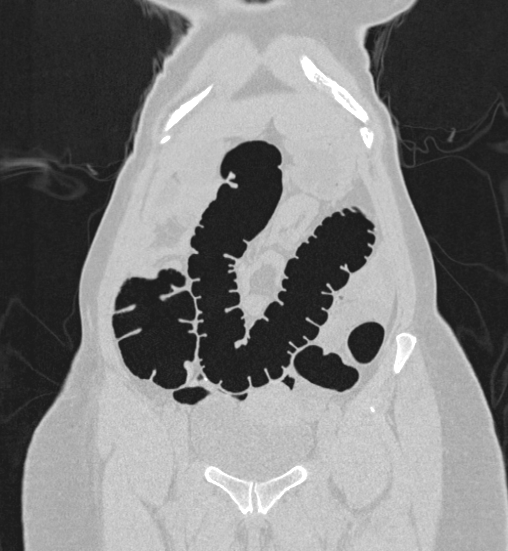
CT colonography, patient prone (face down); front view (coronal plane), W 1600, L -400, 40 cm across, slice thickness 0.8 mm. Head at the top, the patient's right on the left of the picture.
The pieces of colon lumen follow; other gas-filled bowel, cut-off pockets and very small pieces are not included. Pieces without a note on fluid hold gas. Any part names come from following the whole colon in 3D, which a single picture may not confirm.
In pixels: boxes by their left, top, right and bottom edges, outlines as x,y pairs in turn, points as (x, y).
The open lumen of the colon shows in 4 places.
1. Cecum, on the patient's right: (l=113, t=269, r=195, b=388); 4.1 cm wide.
2. Transverse colon, across the midline: outline (251,141,279,152,281,192,264,226,250,240,242,239,242,254,222,254,234,261,226,271,235,273,236,288,227,291,238,294,238,302,223,310,240,309,244,322,235,349,248,343,258,320,269,321,264,313,271,303,284,304,278,295,287,290,282,284,289,278,287,263,299,258,298,248,310,237,317,238,314,232,325,218,356,209,373,225,366,231,374,240,366,243,371,251,357,269,351,271,346,262,338,266,348,273,344,285,335,290,327,282,330,292,320,291,332,297,327,308,320,307,326,319,320,325,304,317,318,331,312,339,304,334,302,345,287,342,295,349,286,350,289,363,280,366,281,374,272,378,264,367,267,382,254,386,248,375,247,387,232,391,222,379,211,381,200,364,200,338,208,335,197,331,204,322,198,319,202,296,193,294,192,285,201,279,190,277,188,262,199,253,191,239,197,226,204,227,202,215,219,188,239,185,230,180,236,177,231,170,223,177,224,158); 4.0 cm wide.
3. Sigmoid colon, on the patient's left: outline (312,345,321,348,321,353,324,356,330,353,336,354,343,365,354,369,357,372,357,379,353,384,343,390,338,390,314,383,301,375,294,365,294,359,299,352); 2.5 cm wide.
4. Junction of the sigmoid and descending colon, on the patient's left: (l=348, t=323, r=383, b=362); 2.4 cm wide.